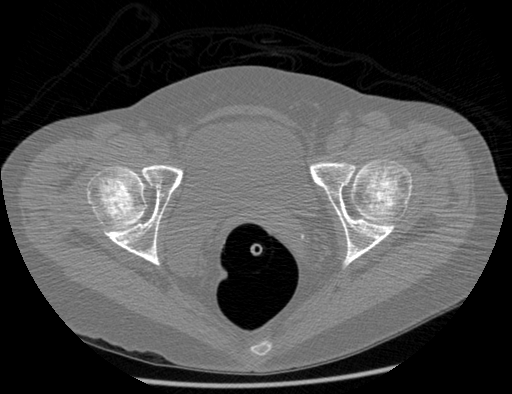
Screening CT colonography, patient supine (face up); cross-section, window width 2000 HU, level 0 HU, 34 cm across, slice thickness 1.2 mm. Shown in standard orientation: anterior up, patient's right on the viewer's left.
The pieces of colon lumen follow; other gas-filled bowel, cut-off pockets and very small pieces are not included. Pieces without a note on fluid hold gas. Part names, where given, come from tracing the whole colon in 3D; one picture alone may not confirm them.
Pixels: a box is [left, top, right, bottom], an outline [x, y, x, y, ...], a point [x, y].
The slice lies about 13 cm below the iliac crests. The open lumen of the colon shows in one place.
1. Rectum, near the midline: [217, 224, 297, 329]; 4.7 cm wide.
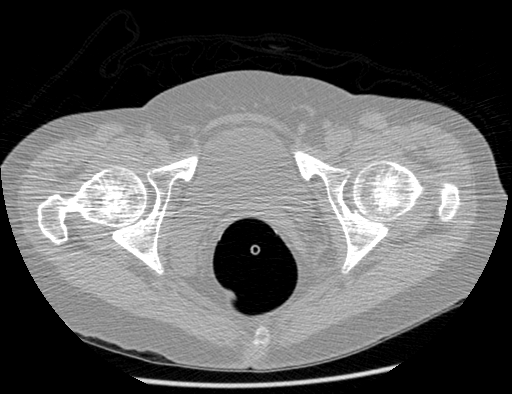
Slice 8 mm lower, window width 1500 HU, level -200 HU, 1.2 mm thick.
The open lumen of the colon shows in one place.
1. Rectum, near the midline: [214, 219, 296, 314]; 4.7 cm wide.
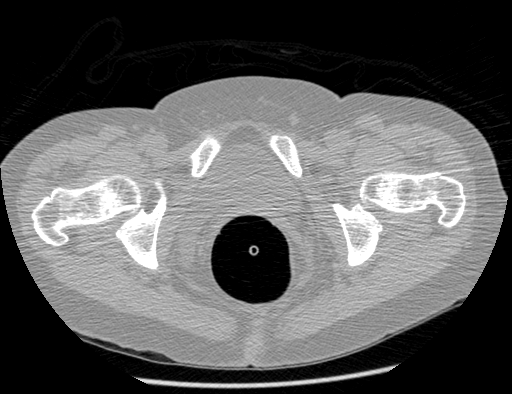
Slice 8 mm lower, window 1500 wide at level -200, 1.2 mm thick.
Colon lumen: one piece.
1. Rectum, near the midline: [212, 216, 289, 302]; 5.1 cm wide.